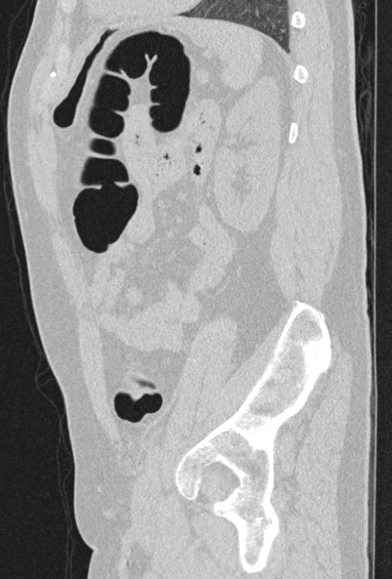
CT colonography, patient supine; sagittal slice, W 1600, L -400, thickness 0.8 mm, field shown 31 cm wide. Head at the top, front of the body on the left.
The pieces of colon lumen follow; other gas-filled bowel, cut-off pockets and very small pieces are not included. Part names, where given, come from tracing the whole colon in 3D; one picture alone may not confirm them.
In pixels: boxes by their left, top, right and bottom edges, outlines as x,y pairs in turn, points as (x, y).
The plane lies 7 cm left of the midline. The open lumen of the colon shows in 5 places.
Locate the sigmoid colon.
(l=115, t=394, r=161, b=421), 1.5 cm wide, filled with gas.
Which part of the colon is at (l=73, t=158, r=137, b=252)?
Transverse colon, 4.0 cm wide, no fluid.
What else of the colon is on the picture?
Left colic (splenic) flexure running into the transverse colon, (l=90, t=75, r=129, b=136), 2.3 cm wide, gas-filled, no fluid.
Transverse colon, (l=92, t=139, r=113, b=154), 1.1 cm wide, filled with gas.
Descending colon running into the left colic (splenic) flexure, outline (148,32,177,40,188,60,188,91,180,119,175,127,165,131,153,125,154,119,150,115,151,108,160,105,159,101,152,100,151,91,158,86,151,83,149,76,158,55,155,53,150,58,147,52,144,53,146,66,137,77,130,77,121,68,119,72,110,70,106,64,121,42), 2.9 cm wide, filled with gas.